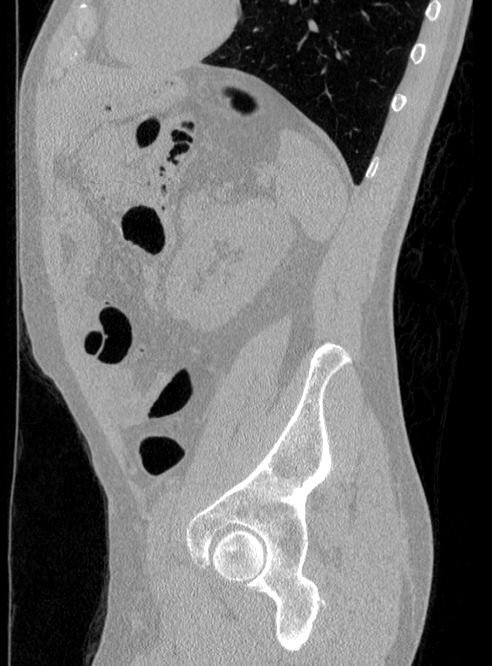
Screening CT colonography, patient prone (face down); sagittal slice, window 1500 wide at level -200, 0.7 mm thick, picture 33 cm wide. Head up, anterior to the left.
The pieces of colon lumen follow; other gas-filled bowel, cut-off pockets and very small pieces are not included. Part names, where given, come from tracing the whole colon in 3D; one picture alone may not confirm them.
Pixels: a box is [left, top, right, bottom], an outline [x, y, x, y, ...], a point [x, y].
The plane lies 7 cm left of the midline. 3 separate pieces of colon lumen.
1. Transverse colon: [122, 207, 163, 253]; 2.3 cm wide; no fluid.
2. Sigmoid colon: [140, 437, 183, 474]; 2.2 cm wide; no fluid.
3. Descending colon running into the splenic flexure: [233, 92, 253, 111]; 1.0 cm wide; no fluid.